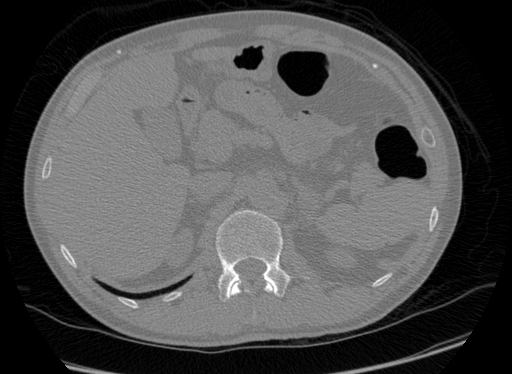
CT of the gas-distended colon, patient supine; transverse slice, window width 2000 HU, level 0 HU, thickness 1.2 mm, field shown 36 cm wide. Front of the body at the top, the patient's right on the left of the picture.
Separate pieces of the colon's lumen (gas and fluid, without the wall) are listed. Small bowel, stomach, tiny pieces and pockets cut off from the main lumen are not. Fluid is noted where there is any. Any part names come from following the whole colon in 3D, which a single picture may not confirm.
In pixels: boxes by their left, top, right and bottom edges, outlines as x,y pairs in turn, points as (x, y).
Level: about 12 cm above the iliac crests. 2 separate pieces of colon lumen.
1. Transverse colon, on the patient's left: (l=278, t=52, r=327, b=95); 2.9 cm wide.
2. Descending colon running into the splenic flexure, on the patient's left: (l=376, t=126, r=425, b=178); 2.7 cm wide.